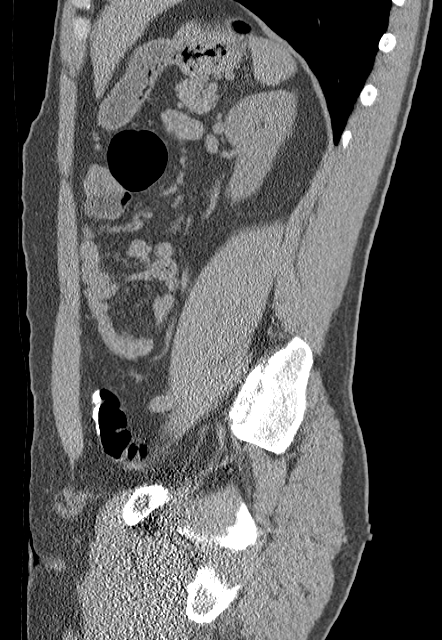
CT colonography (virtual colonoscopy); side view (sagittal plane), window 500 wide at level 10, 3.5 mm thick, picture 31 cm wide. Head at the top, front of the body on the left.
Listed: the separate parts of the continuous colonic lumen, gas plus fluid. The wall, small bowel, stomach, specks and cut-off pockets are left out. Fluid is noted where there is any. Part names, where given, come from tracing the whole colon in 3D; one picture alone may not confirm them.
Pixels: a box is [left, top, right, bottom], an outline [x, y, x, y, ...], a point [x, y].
Patient prone: fluid settles along the front wall.
The plane lies 5 cm left of the midline. Colon lumen: 2 pieces.
1. Sigmoid colon: outline [104, 391, 108, 392, 116, 400, 116, 409, 124, 416, 124, 425, 115, 427, 112, 433, 116, 436, 126, 431, 129, 434, 127, 443, 121, 448, 118, 455, 107, 452, 102, 440, 101, 444, 100, 439, 102, 436, 97, 431, 93, 417, 95, 406, 93, 396, 95, 392]; 1.8 cm wide; about 15% fluid, contrast-tagged, about 760 HU, up to 7 mm deep, fluid at [93, 392, 102, 436].
2. Transverse colon: [108, 131, 166, 190]; 3.6 cm wide.